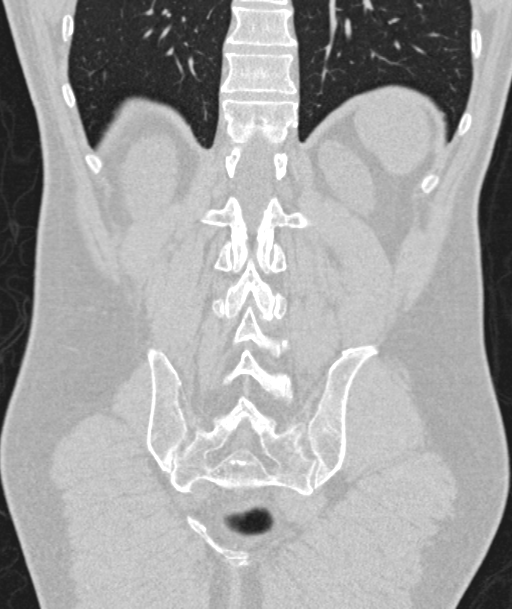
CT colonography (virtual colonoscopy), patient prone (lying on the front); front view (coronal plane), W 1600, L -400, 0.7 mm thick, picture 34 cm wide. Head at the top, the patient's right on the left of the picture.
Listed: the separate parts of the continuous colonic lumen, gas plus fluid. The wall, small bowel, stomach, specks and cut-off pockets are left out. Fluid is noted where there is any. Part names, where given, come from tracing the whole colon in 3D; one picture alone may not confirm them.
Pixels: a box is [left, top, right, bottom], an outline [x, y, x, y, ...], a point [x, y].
Colon lumen: one piece.
1. Rectum, near the midline: [236, 510, 269, 532]; 1.3 cm wide.